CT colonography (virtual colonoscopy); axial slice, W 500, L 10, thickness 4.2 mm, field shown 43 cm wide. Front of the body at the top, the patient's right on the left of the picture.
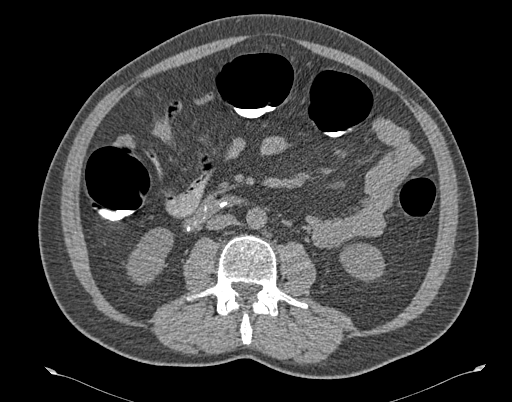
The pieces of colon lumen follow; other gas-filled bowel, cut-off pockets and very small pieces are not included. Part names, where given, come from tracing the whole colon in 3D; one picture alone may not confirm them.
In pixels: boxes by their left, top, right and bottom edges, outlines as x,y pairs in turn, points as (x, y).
The fluid lies against the posterior wall of the bowel, so the patient is supine (lying on the back).
Level: about 7 cm above the iliac crests. Colon lumen: 4 pieces.
1. Ascending colon, on the patient's right: (l=86, t=147, r=148, b=220); 4.3 cm wide; about 10% fluid, contrast-tagged, about 850 HU, up to 14 mm deep, fluid at (l=100, t=204, r=133, b=220).
2. Transverse colon, near the midline: (l=219, t=54, r=292, b=117); 4.8 cm wide; fluid fills about 10%, tagged (1070 HU), fluid at (l=235, t=102, r=275, b=117).
3. Transverse colon, on the patient's left: (l=311, t=72, r=371, b=136); 4.2 cm wide; fluid fills about 5%, tagged bright, near 640 HU, fluid at (l=325, t=126, r=351, b=136).
4. Descending colon, on the patient's left: (l=401, t=179, r=434, b=214); 2.6 cm wide; no fluid.